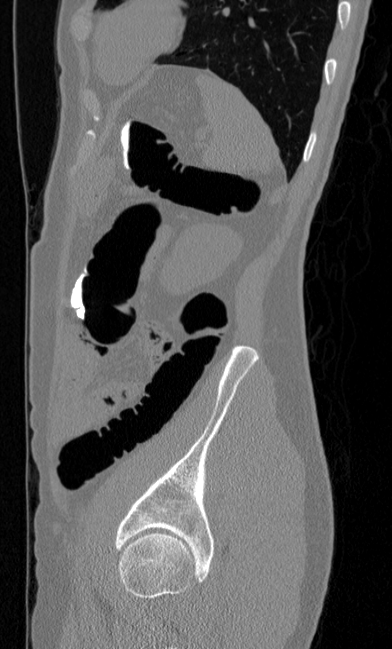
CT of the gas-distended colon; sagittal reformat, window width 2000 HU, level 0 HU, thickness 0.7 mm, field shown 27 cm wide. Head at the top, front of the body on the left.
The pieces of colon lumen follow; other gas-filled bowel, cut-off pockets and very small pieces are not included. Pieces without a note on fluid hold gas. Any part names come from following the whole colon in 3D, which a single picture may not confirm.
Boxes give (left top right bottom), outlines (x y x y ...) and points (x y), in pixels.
Position: prone, as the fluid layers on the front side.
The plane lies 8 cm left of the midline. 4 separate pieces of colon lumen.
1. Sigmoid colon near the descending colon: outline (210 335 219 339 210 360 158 431 136 442 129 451 123 449 121 456 113 456 111 464 77 488 67 488 57 469 64 446 94 430 101 437 103 427 111 429 109 421 122 419 122 411 131 409 137 415 135 406 142 406 141 399 150 396 146 386 160 367 175 354 183 356 182 347 187 341); 2.8 cm wide.
2. Transverse colon: outline (141 204 154 207 160 221 140 264 134 292 112 306 127 316 133 315 133 309 134 321 115 341 101 342 92 336 85 319 71 305 73 287 83 267 95 257 94 247 118 217 126 209); 3.6 cm wide; 5% of it is fluid, tagged (2280 HU), up to 13 mm deep, fluid at (71 267 88 318).
3. Descending colon near the left colic (splenic) flexure: outline (134 121 164 135 164 139 158 137 155 142 168 143 172 148 166 157 176 157 173 171 180 164 181 174 189 166 237 175 256 184 256 202 246 211 230 205 230 212 216 214 162 197 160 188 153 191 147 183 139 186 132 171 124 166 121 141 122 128); 2.8 cm wide; 5% of it is fluid, tagged (1090 HU), up to 8 mm deep, fluid at (121 122 131 170).
4. Descending colon: (181 293 226 333); 2.2 cm wide.